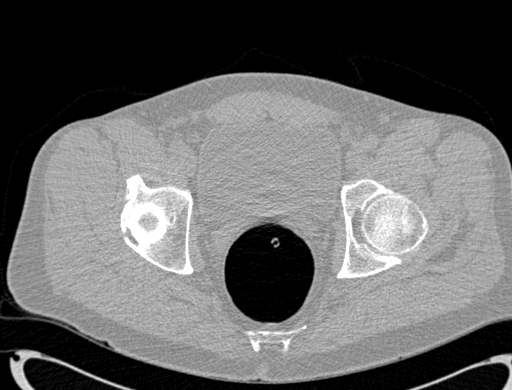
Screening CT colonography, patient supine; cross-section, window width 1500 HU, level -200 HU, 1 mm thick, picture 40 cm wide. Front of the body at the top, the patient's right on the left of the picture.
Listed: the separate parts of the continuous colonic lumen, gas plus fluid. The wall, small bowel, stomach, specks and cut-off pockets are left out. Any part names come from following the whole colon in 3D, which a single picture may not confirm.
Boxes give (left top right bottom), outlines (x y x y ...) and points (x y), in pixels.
Level: about 16 cm below the iliac crests. Colon lumen: one piece.
1. Rectum, near the midline: (225 224 313 321); 6.7 cm wide; filled with gas.